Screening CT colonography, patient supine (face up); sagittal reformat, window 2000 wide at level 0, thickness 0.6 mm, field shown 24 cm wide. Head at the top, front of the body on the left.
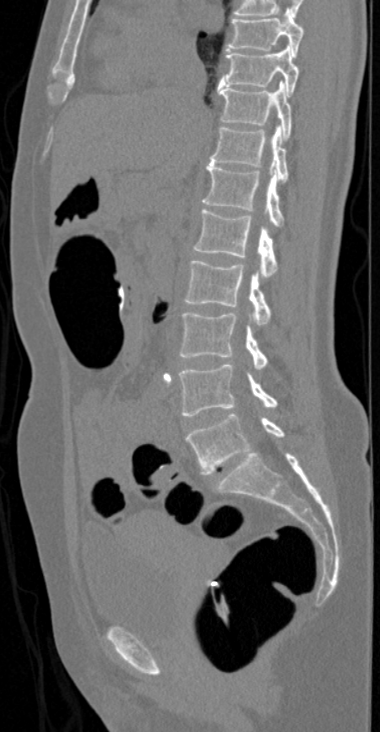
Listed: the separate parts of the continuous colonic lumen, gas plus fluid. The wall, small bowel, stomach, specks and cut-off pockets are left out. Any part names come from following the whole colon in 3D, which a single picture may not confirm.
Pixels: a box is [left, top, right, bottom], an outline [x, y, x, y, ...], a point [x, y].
The plane lies in the midline. The open lumen of the colon shows in 6 places.
| Part | Place | Width | Content |
| --- | --- | --- | --- |
| transverse colon near the hepatic flexure | [50, 235, 124, 368] | 4.2 cm | under 5% fluid, contrast-tagged, about 710 HU, up to 5 mm deep, fluid at [117, 284, 124, 313] |
| sigmoid colon | [93, 479, 124, 516] | 1.8 cm | gas only |
| sigmoid colon | outline [147, 444, 152, 445, 154, 448, 166, 453, 169, 462, 160, 464, 151, 472, 147, 477, 149, 484, 146, 485, 138, 483, 135, 478, 133, 454, 137, 448] | 1.7 cm | gas-filled, no fluid |
| sigmoid colon | outline [181, 482, 189, 486, 193, 493, 194, 491, 197, 491, 202, 498, 196, 515, 191, 521, 186, 522, 185, 524, 178, 521, 175, 514, 170, 513, 166, 507, 166, 499, 168, 495] | 1.8 cm | filled with gas |
| rectum near the sigmoid colon | outline [286, 526, 301, 530, 312, 545, 315, 574, 311, 589, 296, 594, 273, 580, 273, 588, 293, 604, 292, 616, 257, 646, 248, 662, 233, 671, 221, 670, 204, 652, 197, 631, 198, 613, 209, 593, 213, 611, 228, 628, 230, 605, 223, 592, 217, 600, 215, 590, 222, 582, 215, 580, 241, 550, 265, 537, 277, 540, 277, 531] | 3.4 cm | gas-filled; some tagged residue lies along the wall |
| sigmoid colon | outline [225, 505, 227, 507, 236, 509, 241, 514, 242, 519, 238, 528, 225, 536, 209, 535, 203, 526, 207, 525, 218, 509, 224, 507] | 1.6 cm | filled with gas |